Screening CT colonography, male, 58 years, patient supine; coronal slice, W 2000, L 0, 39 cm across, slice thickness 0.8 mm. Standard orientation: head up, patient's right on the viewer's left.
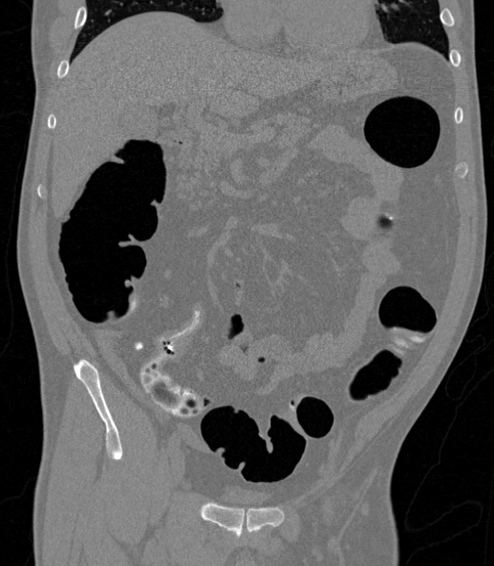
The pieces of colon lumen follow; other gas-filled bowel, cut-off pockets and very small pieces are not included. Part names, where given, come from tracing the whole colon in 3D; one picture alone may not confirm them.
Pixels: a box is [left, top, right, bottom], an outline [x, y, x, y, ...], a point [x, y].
The open lumen of the colon shows in 6 places.
| Part | Side | Place | Width | Content |
| --- | --- | --- | --- | --- |
| ascending colon near the right colic (hepatic) flexure | on the patient's right | outline [130, 140, 147, 140, 158, 144, 161, 150, 165, 171, 163, 194, 160, 202, 153, 199, 149, 203, 155, 208, 156, 226, 148, 239, 138, 240, 129, 232, 129, 240, 117, 243, 121, 248, 139, 247, 145, 259, 141, 274, 130, 274, 123, 281, 126, 288, 132, 288, 125, 312, 118, 316, 110, 309, 101, 321, 89, 320, 77, 308, 66, 280, 59, 253, 62, 226, 71, 217, 70, 212, 92, 174, 105, 163, 125, 163, 116, 154] | 5.3 cm | gas only |
| sigmoid colon | across the midline | outline [223, 406, 232, 407, 234, 413, 241, 410, 253, 420, 269, 453, 274, 448, 268, 434, 273, 416, 300, 435, 305, 441, 304, 447, 291, 472, 277, 480, 253, 481, 242, 473, 244, 461, 236, 468, 228, 466, 223, 455, 226, 449, 219, 446, 213, 450, 201, 429, 207, 413] | 3.0 cm | gas-filled, no fluid |
| sigmoid colon | on the patient's left | [297, 397, 332, 437] | 2.6 cm | gas only |
| sigmoid colon | on the patient's left | outline [385, 350, 400, 360, 396, 368, 397, 374, 390, 378, 385, 388, 368, 393, 362, 398, 353, 397, 350, 389, 360, 369] | 2.2 cm | filled with gas |
| splenic flexure | on the patient's left | [364, 96, 439, 167] | 5.3 cm | no fluid |
| sigmoid-descending junction | on the patient's left | [379, 287, 435, 332] | 3.0 cm | gas only |